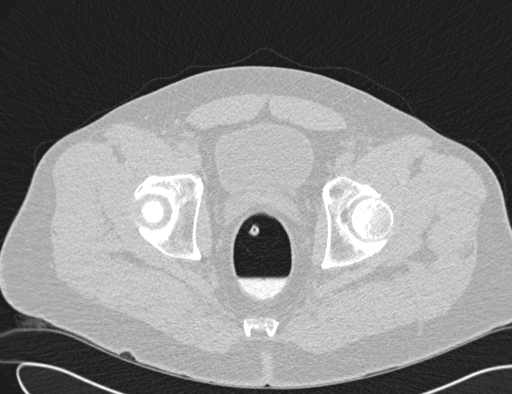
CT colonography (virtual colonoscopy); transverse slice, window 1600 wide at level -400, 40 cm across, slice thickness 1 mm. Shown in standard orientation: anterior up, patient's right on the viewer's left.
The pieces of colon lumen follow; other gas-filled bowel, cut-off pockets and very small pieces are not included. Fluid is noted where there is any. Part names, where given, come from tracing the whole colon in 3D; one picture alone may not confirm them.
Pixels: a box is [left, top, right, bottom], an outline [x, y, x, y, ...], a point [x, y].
Position: supine (face up), as the fluid layers on the posterior side.
Height: about 13 cm below the top of the iliac crests. One piece of colon lumen.
Rectum, near the midline, at [234, 215, 290, 299]: 4.5 cm wide, about 25% fluid, contrast-tagged, about 330 HU, up to 20 mm deep, fluid at [237, 275, 287, 299].